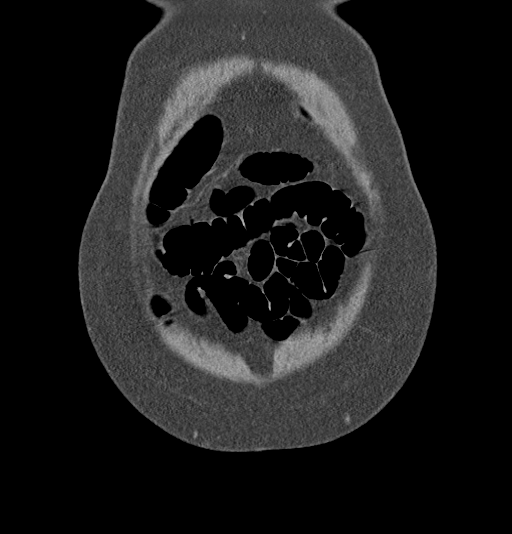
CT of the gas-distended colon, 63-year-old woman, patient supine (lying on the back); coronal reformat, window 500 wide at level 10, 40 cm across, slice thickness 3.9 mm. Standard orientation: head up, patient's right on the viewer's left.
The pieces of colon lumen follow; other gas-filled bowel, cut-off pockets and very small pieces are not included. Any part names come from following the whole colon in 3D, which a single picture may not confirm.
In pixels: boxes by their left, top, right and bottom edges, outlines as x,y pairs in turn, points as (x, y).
5 separate pieces of colon lumen.
1. Transverse colon, on the patient's right: (l=150, t=206, r=166, b=220); 0.9 cm wide; filled with gas.
2. Transverse colon running into the right colic (hepatic) flexure, on the patient's right: outline (206,119,215,120,220,129,220,142,213,161,192,186,180,184,185,194,178,204,169,208,155,202,153,193,156,182,168,161,195,127); 2.8 cm wide; gas-filled, no fluid.
3. Transverse colon, on the patient's right: outline (232,217,239,219,247,238,228,253,222,253,209,273,201,269,199,273,193,274,192,267,183,275,169,270,163,256,168,251,164,240,171,231,183,227,192,228,198,223,205,223,212,230,216,219,221,219,229,229,229,219); 3.3 cm wide; filled with gas.
4. Transverse colon, near the midline: (l=244, t=200, r=271, b=235); 1.8 cm wide; gas-filled, no fluid.
5. Transverse colon, on the patient's left: outline (310,182,323,183,331,192,339,192,349,201,347,209,360,216,362,237,359,247,353,253,348,254,343,250,342,247,347,243,345,240,340,243,336,241,340,231,331,237,326,235,322,229,322,225,329,219,326,214,318,223,310,222,306,212,301,215,295,208,288,214,275,214,272,200,277,193); 2.6 cm wide; no fluid.